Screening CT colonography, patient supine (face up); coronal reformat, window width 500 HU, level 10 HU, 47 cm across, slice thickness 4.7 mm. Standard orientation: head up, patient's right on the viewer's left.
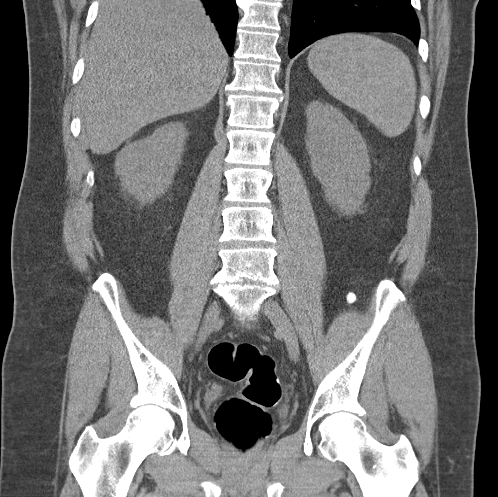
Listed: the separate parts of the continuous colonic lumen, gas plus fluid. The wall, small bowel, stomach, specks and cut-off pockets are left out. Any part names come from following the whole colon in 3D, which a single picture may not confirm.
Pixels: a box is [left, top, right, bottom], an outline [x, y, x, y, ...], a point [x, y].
2 separate pieces of colon lumen.
Colonic loop, across the midline, at outline [220, 344, 230, 345, 232, 363, 236, 361, 238, 349, 242, 345, 254, 348, 260, 358, 266, 357, 271, 360, 272, 375, 279, 390, 277, 400, 265, 405, 244, 394, 252, 384, 250, 379, 255, 369, 253, 364, 243, 376, 234, 380, 213, 370, 209, 364, 209, 354]: 2.6 cm wide, gas-filled, no fluid. Rectum, near the midline, at [216, 400, 269, 444]: 3.4 cm wide, no fluid.